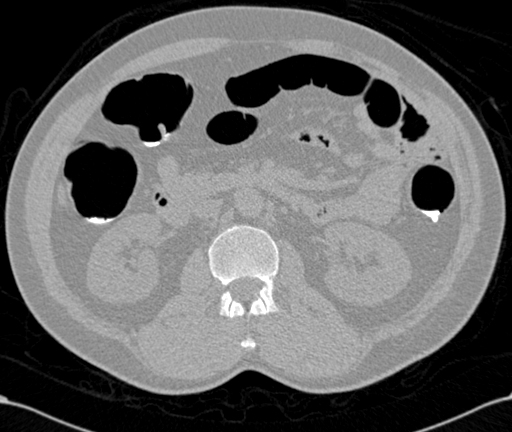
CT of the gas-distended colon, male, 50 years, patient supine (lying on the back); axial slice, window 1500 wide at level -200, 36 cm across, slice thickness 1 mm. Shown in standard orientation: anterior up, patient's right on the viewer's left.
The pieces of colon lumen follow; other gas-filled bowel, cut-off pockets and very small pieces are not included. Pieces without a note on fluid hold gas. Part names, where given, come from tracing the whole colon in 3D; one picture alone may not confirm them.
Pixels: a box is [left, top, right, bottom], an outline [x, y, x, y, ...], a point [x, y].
Level: about 9 cm above the top of the iliac crests. The open lumen of the colon shows in 3 places.
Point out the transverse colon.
On the patient's right, outline [154, 74, 179, 76, 187, 89, 189, 85, 191, 87, 192, 95, 175, 128, 167, 131, 166, 126, 159, 122, 156, 127, 160, 143, 147, 146, 138, 126, 116, 123, 105, 116, 102, 108, 116, 86], 3.4 cm wide, a little fluid, tagged (940 HU), up to 6 mm deep, fluid at [143, 139, 160, 146].
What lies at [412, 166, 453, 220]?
Descending colon, 2.8 cm wide, fluid fills about 10%, contrast-tagged, about 1050 HU, up to 8 mm deep, fluid at [421, 209, 440, 220].
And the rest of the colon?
Ascending colon, on the patient's right, [64, 143, 136, 223], 4.3 cm wide, fluid fills about 5%, tagged (580 HU), up to 6 mm deep, fluid at [86, 216, 113, 223].